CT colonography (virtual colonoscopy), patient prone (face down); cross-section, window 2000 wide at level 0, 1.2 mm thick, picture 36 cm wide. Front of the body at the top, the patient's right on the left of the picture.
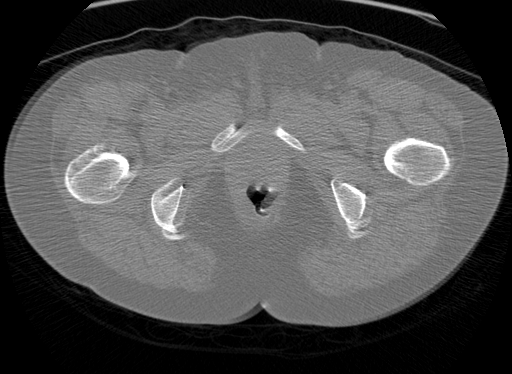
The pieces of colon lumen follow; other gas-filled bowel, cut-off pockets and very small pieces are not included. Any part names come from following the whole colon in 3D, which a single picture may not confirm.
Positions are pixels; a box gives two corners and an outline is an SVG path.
Height: about 16 cm below the iliac crests. Colon lumen: one piece.
Rectum, near the midline, at x1=249 y1=191 x2=264 y2=207: 0.8 cm wide, no fluid.